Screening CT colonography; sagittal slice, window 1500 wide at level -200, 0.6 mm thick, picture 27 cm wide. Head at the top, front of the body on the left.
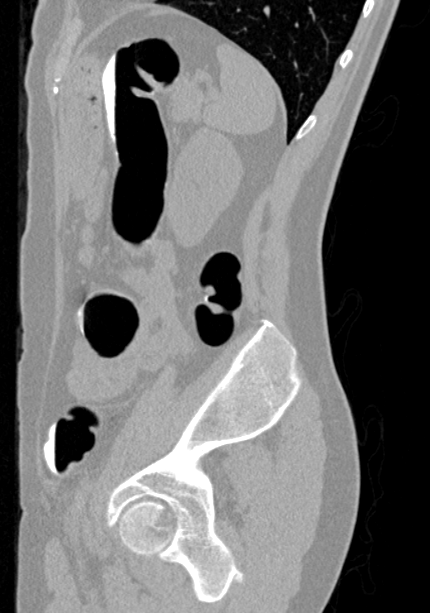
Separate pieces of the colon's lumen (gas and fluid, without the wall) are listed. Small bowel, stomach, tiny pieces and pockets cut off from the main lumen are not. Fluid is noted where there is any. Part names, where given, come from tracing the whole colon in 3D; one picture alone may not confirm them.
Boxes give (left top right bottom), outlines (x y x y ...) and points (x y), in pixels.
Patient prone (face down): fluid settles along the anterior wall.
The plane lies 7 cm left of the midline. The open lumen of the colon shows in 5 places.
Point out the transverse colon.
(78 294 137 357), 3.4 cm wide, fluid fills about 5%, tagged bright, near 250 HU, up to 5 mm deep, fluid at (78 307 85 331); splenic flexure running into the transverse colon, outline (147 39 163 40 175 54 178 70 170 82 160 81 133 63 150 89 134 85 129 89 136 97 149 99 155 105 166 142 166 162 162 208 154 228 147 237 132 242 117 232 113 221 115 183 122 163 116 157 118 148 110 136 102 77 113 54), 3.3 cm wide, fluid fills about 10%, tagged (1080 HU), up to 9 mm deep, fluid at (102 54 116 144).
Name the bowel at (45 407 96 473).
Sigmoid colon, 2.5 cm wide, about 20% fluid, contrast-tagged, about 890 HU, up to 8 mm deep, fluid at (45 425 57 473).
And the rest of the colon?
Junction of the sigmoid and descending colon, (196 305 232 345), 1.9 cm wide.
Descending colon near the sigmoid colon, (201 253 240 310), 1.9 cm wide.